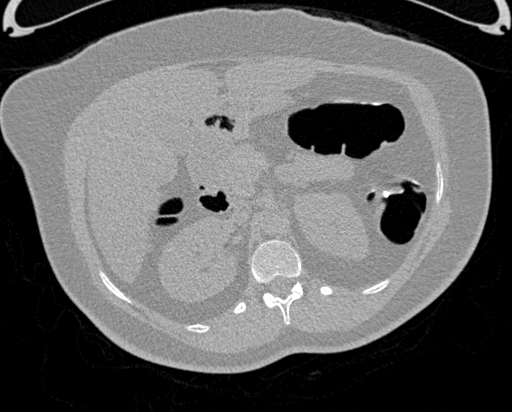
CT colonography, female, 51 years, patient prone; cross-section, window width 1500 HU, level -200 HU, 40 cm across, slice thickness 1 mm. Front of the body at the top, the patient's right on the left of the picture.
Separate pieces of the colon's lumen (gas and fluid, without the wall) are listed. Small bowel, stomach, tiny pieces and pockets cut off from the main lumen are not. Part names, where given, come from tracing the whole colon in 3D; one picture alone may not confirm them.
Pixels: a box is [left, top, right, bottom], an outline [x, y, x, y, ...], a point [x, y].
Height: about 13 cm above the top of the iliac crests. The open lumen of the colon shows in 4 places.
Right colic (hepatic) flexure, on the patient's right, at [158, 218, 176, 224]: 0.5 cm wide, gas-filled, no fluid. Right colic (hepatic) flexure, on the patient's right, at [160, 198, 182, 213]: 1.1 cm wide, gas-filled, no fluid. Transverse colon near the splenic flexure, on the patient's left, at [289, 104, 403, 157]: 3.5 cm wide, gas, with bright residue at its wall. Descending colon, on the patient's left, at outline [406, 182, 412, 184, 409, 186, 415, 193, 424, 195, 425, 204, 423, 211, 419, 211, 420, 215, 411, 237, 403, 243, 398, 243, 391, 240, 383, 232, 381, 219, 387, 206, 388, 197, 402, 194, 405, 191, 402, 184]: 2.7 cm wide, gas-filled; some tagged residue lies along the wall.